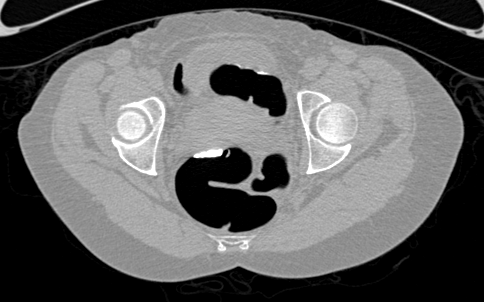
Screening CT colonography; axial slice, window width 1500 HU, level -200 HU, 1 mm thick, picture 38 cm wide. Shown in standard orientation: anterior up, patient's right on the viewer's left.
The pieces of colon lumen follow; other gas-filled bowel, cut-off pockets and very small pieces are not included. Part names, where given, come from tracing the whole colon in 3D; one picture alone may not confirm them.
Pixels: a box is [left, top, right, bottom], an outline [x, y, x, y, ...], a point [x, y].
Position: prone, as the fluid layers on the anterior side.
The slice lies about 11 cm below the iliac crests. The open lumen of the colon shows in 3 places.
1. Rectum near the sigmoid colon, near the midline: outline [230, 148, 237, 148, 249, 157, 250, 172, 238, 182, 209, 179, 207, 184, 239, 190, 249, 196, 266, 196, 275, 204, 274, 213, 266, 222, 247, 230, 229, 230, 230, 221, 214, 227, 196, 219, 176, 192, 177, 172, 190, 158, 213, 149, 221, 149, 223, 153, 227, 150, 224, 156, 227, 158]; 3.0 cm wide; 5% of it is fluid, tagged bright, near 1370 HU, up to 8 mm deep, fluid at [194, 149, 222, 158].
2. Sigmoid colon, near the midline: outline [223, 65, 236, 66, 240, 70, 252, 70, 258, 75, 278, 79, 285, 99, 284, 112, 279, 115, 270, 114, 269, 108, 255, 103, 251, 94, 247, 99, 243, 99, 236, 95, 216, 92, 211, 86, 210, 78]; 2.3 cm wide; gas, with bright residue at its wall.
3. Sigmoid colon, on the patient's left: outline [271, 155, 279, 155, 283, 159, 288, 175, 287, 182, 284, 185, 278, 185, 265, 191, 255, 190, 252, 186, 253, 181, 256, 179, 262, 181, 265, 178, 262, 171, 263, 163, 265, 159]; 1.8 cm wide; no fluid.